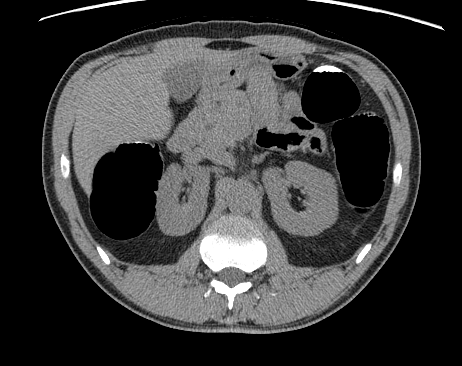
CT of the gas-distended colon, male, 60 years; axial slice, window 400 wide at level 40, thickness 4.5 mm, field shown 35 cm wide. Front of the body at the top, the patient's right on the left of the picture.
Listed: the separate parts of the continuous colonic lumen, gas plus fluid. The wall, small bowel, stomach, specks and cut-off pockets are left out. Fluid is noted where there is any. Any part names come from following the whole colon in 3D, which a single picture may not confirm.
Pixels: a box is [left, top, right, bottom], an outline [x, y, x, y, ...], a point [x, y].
The fluid lies against the anterior wall of the bowel, so the patient is prone (face down).
Level: about 11 cm above the iliac crests. Colon lumen: 3 pieces.
Colon, on the patient's right, at [91, 144, 161, 238]: 4.7 cm wide. Colon, on the patient's left, at [302, 66, 358, 121]: 3.7 cm wide, 5% of it is fluid, tagged bright, near 1120 HU, up to 7 mm deep, fluid at [314, 66, 341, 74]. Colon, on the patient's left, at [333, 116, 388, 205]: 3.8 cm wide.
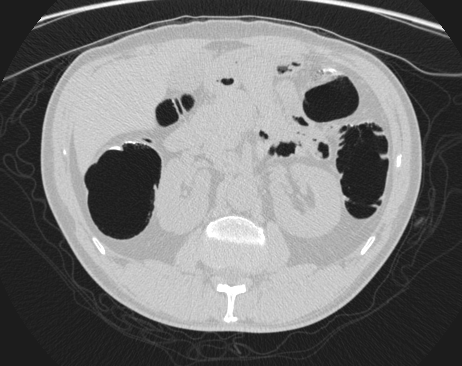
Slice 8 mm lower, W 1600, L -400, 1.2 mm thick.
5 separate pieces of colon lumen.
Colon, on the patient's right, at [85, 144, 160, 238]: 4.9 cm wide, gas-filled; some tagged residue lies along the wall. Colon, on the patient's right, at [156, 100, 177, 125]: 1.5 cm wide. Colon, on the patient's right, at [182, 96, 192, 109]: 0.8 cm wide. Colon, on the patient's left, at [303, 77, 357, 121]: 2.8 cm wide. Colon, on the patient's left, at [336, 124, 387, 217]: 3.2 cm wide.
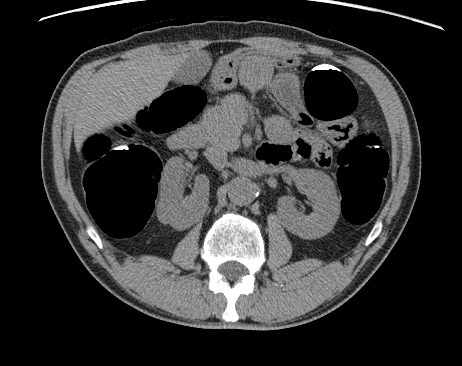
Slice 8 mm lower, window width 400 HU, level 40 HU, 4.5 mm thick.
5 separate pieces of colon lumen.
Colon, on the patient's right, at [84, 146, 161, 236]: 5.1 cm wide, gas, with bright residue at its wall. Colon, on the patient's right, at [88, 140, 104, 154]: 0.8 cm wide. Colon, on the patient's right, at [151, 87, 204, 131]: 2.5 cm wide. Colon, on the patient's left, at [305, 64, 356, 119]: 3.5 cm wide, about 5% fluid, tagged bright, near 960 HU, up to 7 mm deep, fluid at [313, 64, 338, 72]. Colon, on the patient's left, at [338, 138, 387, 222]: 3.1 cm wide.